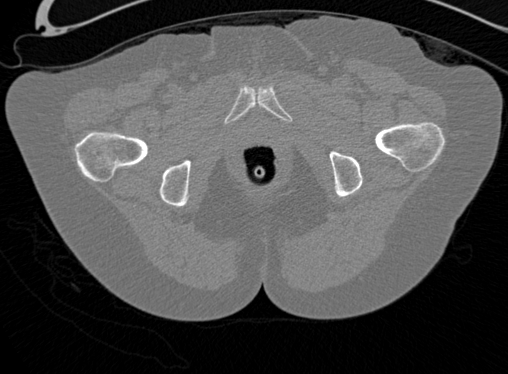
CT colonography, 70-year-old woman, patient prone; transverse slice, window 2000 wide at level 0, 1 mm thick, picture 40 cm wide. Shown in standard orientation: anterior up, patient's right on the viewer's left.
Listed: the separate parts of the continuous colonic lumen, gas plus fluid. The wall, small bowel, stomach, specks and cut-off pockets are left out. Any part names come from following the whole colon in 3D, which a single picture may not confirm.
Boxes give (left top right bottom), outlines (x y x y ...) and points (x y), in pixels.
The slice lies about 16 cm below the top of the iliac crests. Colon lumen: one piece.
1. Rectum, near the midline: outline (260 147 271 149 273 156 273 175 270 179 263 182 260 182 264 178 266 173 266 170 263 165 256 164 251 169 252 172 250 174 253 178 249 174 247 166 248 164 246 162 244 154 245 151 248 149); 1.4 cm wide; filled with gas.